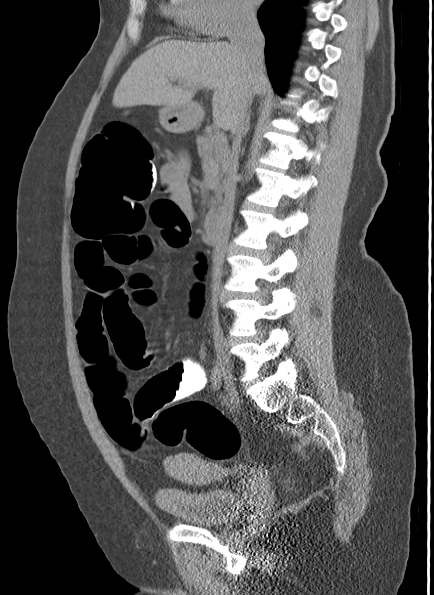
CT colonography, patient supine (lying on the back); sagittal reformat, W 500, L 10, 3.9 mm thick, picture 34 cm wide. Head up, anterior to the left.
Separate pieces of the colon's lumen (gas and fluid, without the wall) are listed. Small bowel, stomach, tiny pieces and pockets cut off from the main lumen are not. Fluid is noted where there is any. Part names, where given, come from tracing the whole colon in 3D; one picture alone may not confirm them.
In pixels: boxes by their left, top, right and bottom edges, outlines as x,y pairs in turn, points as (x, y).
The plane lies 2 cm right of the midline. 4 separate pieces of colon lumen.
1. Transverse colon: (l=72, t=123, r=156, b=238); 4.4 cm wide; under 5% fluid, tagged (460 HU), up to 6 mm deep, fluid at (l=149, t=164, r=156, b=187).
2. Cecum: (l=132, t=277, r=148, b=286); 0.7 cm wide.
3. Cecum: (l=136, t=290, r=152, b=303); 0.9 cm wide.
4. Sigmoid colon near the rectum: outline (197,401,213,408,236,430,238,442,232,454,216,458,197,449,187,438,190,429,188,425,182,428,180,438,175,443,167,443,156,435,153,425,164,412); 3.2 cm wide.